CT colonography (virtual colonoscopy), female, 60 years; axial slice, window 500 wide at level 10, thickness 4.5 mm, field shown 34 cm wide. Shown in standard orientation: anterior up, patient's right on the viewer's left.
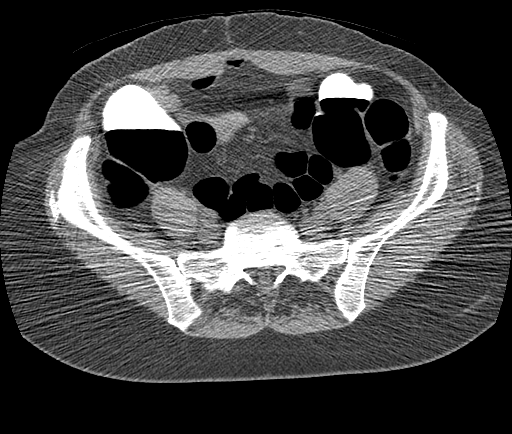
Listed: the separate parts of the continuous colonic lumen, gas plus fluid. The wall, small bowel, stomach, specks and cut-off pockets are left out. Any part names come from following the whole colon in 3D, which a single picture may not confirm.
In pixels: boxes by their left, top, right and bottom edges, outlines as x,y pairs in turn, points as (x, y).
Patient prone (face down): fluid settles along the front wall.
Level: about 4 cm below the iliac crests. Colon lumen: 5 pieces.
| Part | Side | Place | Width | Content |
| --- | --- | --- | --- | --- |
| upper cecum or lowest ascending colon | on the patient's right | outline (108,162,125,168,138,177,145,190,141,198,127,205,118,203,121,202,113,195,111,190,111,186,115,185,116,182,108,178,105,172,105,166) | 1.8 cm | no fluid |
| cecum | on the patient's right | (l=106, t=86, r=186, b=180) | 4.3 cm | 45% of it is fluid, tagged (1110 HU), up to 32 mm deep, fluid at (l=106, t=86, r=178, b=132) |
| transverse colon | on the patient's left | (l=314, t=74, r=369, b=165) | 3.1 cm | fluid fills about 25%, contrast-tagged, about 1190 HU, up to 19 mm deep, fluid at (l=320, t=74, r=369, b=101) |
| sigmoid-descending junction | on the patient's left | (l=366, t=100, r=406, b=143) | 2.5 cm | no fluid |
| sigmoid-descending junction | on the patient's left | (l=382, t=142, r=408, b=170) | 1.5 cm | gas-filled, no fluid |
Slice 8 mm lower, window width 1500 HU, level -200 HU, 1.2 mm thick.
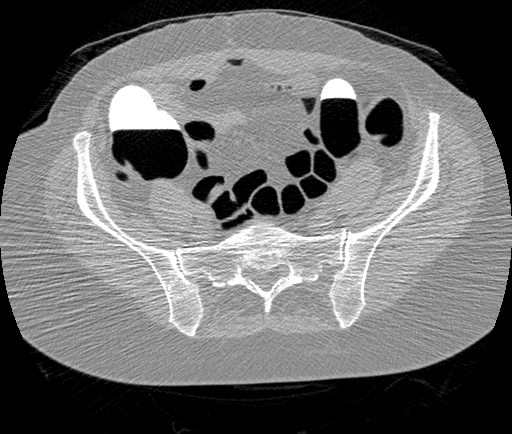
The open lumen of the colon shows in 3 places.
| Part | Side | Place | Width | Content |
| --- | --- | --- | --- | --- |
| cecum | on the patient's right | (l=112, t=86, r=187, b=179) | 4.1 cm | about 45% fluid, contrast-tagged, about 1120 HU, up to 32 mm deep, fluid at (l=112, t=86, r=179, b=133) |
| transverse colon | on the patient's left | (l=321, t=79, r=359, b=156) | 2.4 cm | about 20% fluid, contrast-tagged, about 1250 HU, up to 15 mm deep, fluid at (l=322, t=79, r=354, b=100) |
| sigmoid-descending junction | on the patient's left | (l=366, t=99, r=401, b=145) | 2.1 cm | no fluid |
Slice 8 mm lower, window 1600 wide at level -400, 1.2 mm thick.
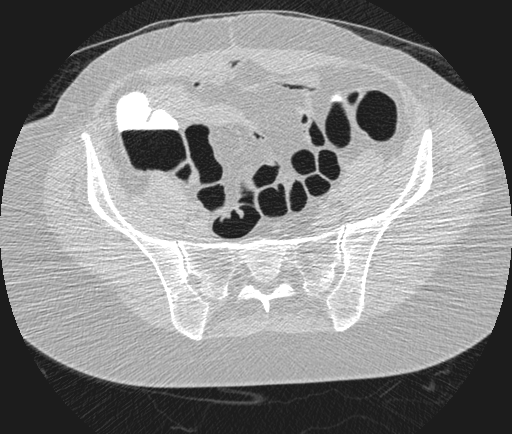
Colon lumen: 3 pieces.
| Part | Side | Place | Width | Content |
| --- | --- | --- | --- | --- |
| cecum | on the patient's right | (l=120, t=92, r=185, b=170) | 3.7 cm | 45% of it is fluid, tagged (1110 HU), up to 28 mm deep, fluid at (l=120, t=92, r=177, b=132) |
| transverse colon | on the patient's left | (l=326, t=104, r=349, b=146) | 1.5 cm | filled with gas |
| sigmoid-descending junction | on the patient's left | (l=357, t=91, r=395, b=140) | 2.6 cm | filled with gas |